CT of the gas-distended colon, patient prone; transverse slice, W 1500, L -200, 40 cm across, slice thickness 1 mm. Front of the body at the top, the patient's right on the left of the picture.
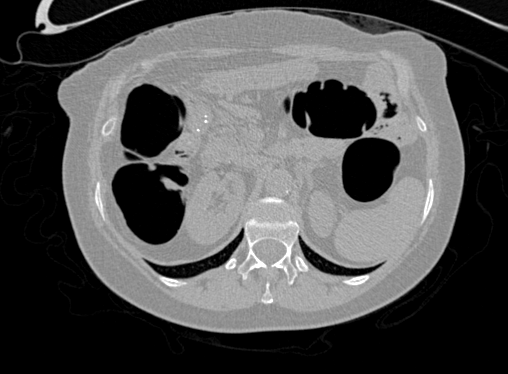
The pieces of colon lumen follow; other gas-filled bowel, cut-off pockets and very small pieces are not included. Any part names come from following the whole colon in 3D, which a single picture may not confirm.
Pixels: a box is [left, top, right, bottom], an outline [x, y, x, y, ...], a point [x, y].
Height: about 11 cm above the top of the iliac crests. The open lumen of the colon shows in 4 places.
1. Hepatic flexure running into the ascending colon, on the patient's right: [112, 164, 187, 243]; 4.3 cm wide; filled with gas.
2. Transverse colon, on the patient's right: [121, 84, 184, 156]; 4.2 cm wide; filled with gas.
3. Transverse colon, on the patient's left: [293, 80, 375, 138]; 3.9 cm wide; no fluid.
4. Descending colon, on the patient's left: [342, 138, 398, 201]; 3.9 cm wide; gas-filled, no fluid.